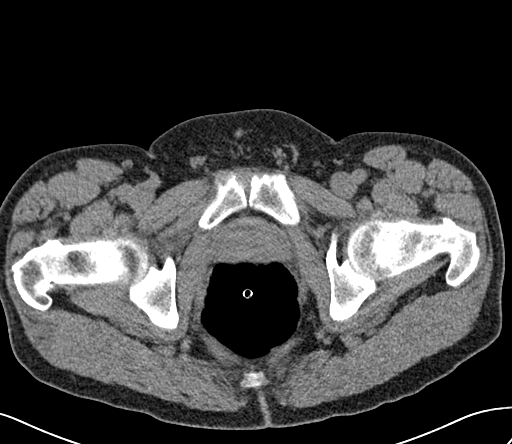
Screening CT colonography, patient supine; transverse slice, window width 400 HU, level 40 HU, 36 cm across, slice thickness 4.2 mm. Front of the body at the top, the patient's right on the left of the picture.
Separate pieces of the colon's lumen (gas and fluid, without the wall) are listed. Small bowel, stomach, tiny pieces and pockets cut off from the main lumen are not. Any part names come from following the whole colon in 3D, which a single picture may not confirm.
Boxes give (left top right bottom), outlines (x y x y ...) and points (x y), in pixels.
Height: about 17 cm below the top of the iliac crests. The open lumen of the colon shows in one place.
| Part | Side | Place | Width | Content |
| --- | --- | --- | --- | --- |
| rectum | near the midline | (204 266 295 355) | 5.8 cm | filled with gas |